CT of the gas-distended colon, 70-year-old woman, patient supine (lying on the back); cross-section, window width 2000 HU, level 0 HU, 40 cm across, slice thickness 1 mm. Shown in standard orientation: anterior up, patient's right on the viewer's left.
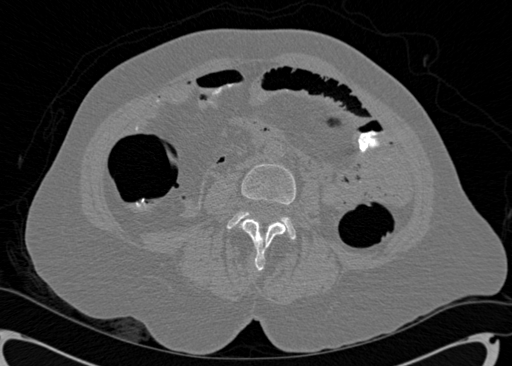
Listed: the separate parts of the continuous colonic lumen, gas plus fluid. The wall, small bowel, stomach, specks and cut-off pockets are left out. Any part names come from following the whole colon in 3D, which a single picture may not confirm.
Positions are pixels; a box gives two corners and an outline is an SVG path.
Height: about 1 cm above the iliac crests. 2 separate pieces of colon lumen.
1. Colonic loop, on the patient's right: x1=108 y1=134 x2=178 y2=201; 4.5 cm wide; gas, with bright residue at its wall.
2. Colonic loop, on the patient's left: x1=339 y1=203 x2=393 y2=246; 3.0 cm wide; filled with gas.
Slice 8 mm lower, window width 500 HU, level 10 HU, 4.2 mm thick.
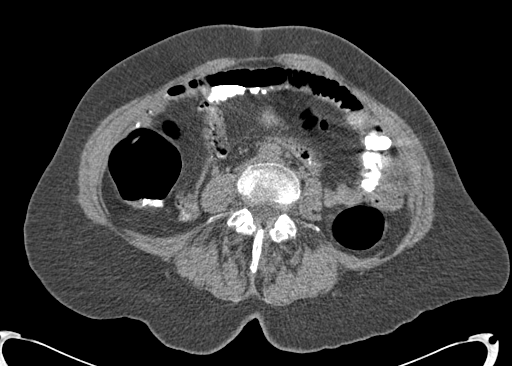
The open lumen of the colon shows in 2 places.
1. Colonic loop, on the patient's right: x1=110 y1=131 x2=180 y2=198; 4.2 cm wide; gas-filled; some tagged residue lies along the wall.
2. Colonic loop, on the patient's left: x1=334 y1=207 x2=381 y2=248; 3.1 cm wide; gas-filled, no fluid.
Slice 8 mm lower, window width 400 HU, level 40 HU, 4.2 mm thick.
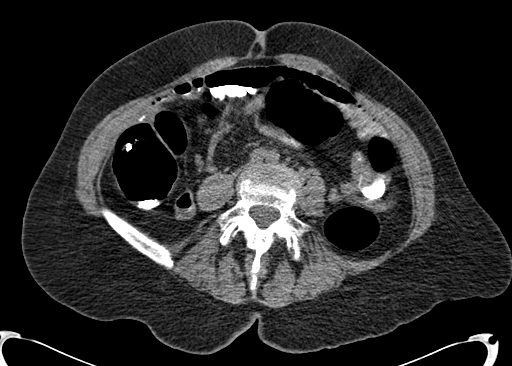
The open lumen of the colon shows in 5 places.
1. Colonic loop, on the patient's right: outline M139 125H147L149 127L148 133L151 137L143 136L140 138L134 136L132 138V141L135 144L141 141L146 143H155L160 151L168 153L175 163L174 178L169 188L161 193L158 197L136 199L127 196L126 191L121 186L119 177L114 168V158L117 154L119 153L123 156L130 157L133 153V144L131 142L132 136L128 135L119 145L120 139L126 132Z; 3.8 cm wide; gas, with bright residue at its wall.
2. Colonic loop, on the patient's right: outline M162 113L172 114L178 119L183 128L185 143L180 151L174 150L156 127V119Z; 1.8 cm wide; no fluid.
3. Colonic loop, on the patient's left: outline M287 81L297 83L303 92H308L309 97L316 96L324 105L336 111L339 123L333 133L329 132L321 140L310 142L298 138L287 125L276 121L269 108L270 96L277 86Z; 3.3 cm wide; no fluid.
4. Colonic loop, on the patient's left: x1=326 y1=208 x2=376 y2=248; 3.2 cm wide; no fluid.
5. Colonic loop, on the patient's left: x1=372 y1=140 x2=392 y2=167; 1.6 cm wide; filled with gas.